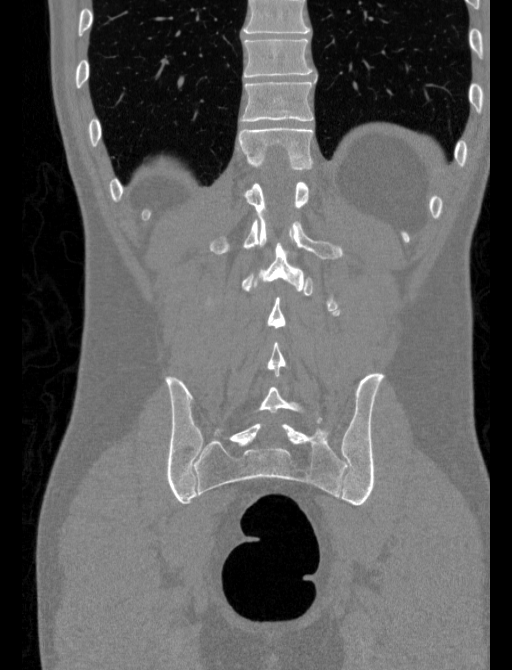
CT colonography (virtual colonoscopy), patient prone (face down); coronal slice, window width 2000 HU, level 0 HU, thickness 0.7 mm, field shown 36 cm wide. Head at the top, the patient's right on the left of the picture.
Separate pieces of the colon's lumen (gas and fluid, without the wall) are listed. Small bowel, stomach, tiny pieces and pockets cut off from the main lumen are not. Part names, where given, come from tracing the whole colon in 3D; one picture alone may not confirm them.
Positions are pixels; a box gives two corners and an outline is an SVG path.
One piece of colon lumen.
1. Rectum, near the midline: x1=222 y1=495 x2=318 y2=620; 5.5 cm wide; gas only.